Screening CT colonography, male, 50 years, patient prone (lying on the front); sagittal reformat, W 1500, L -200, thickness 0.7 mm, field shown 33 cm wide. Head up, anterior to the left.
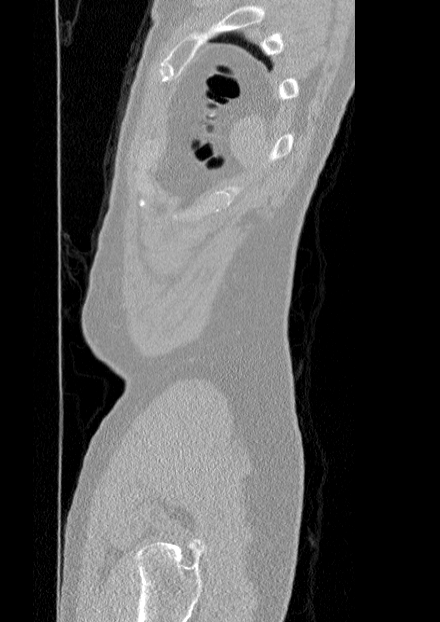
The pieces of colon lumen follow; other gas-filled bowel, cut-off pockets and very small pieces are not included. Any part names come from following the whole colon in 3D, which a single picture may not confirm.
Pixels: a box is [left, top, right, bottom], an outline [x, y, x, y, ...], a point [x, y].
The plane lies 15 cm left of the midline. Colon lumen: 2 pieces.
Descending colon at [195, 144, 211, 160]: 0.8 cm wide, no fluid. Descending colon running into the left colic (splenic) flexure at [207, 75, 238, 102]: 1.4 cm wide, no fluid.